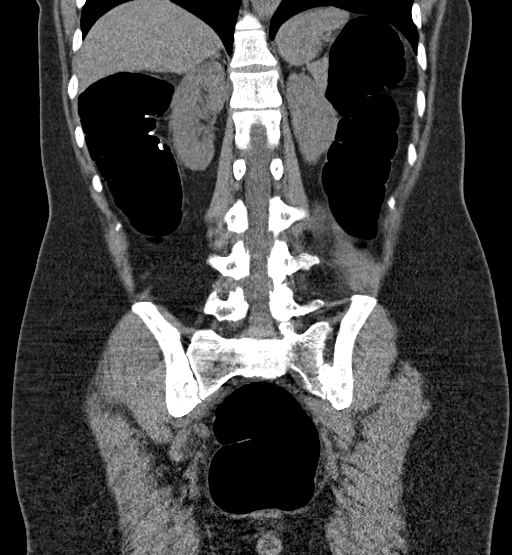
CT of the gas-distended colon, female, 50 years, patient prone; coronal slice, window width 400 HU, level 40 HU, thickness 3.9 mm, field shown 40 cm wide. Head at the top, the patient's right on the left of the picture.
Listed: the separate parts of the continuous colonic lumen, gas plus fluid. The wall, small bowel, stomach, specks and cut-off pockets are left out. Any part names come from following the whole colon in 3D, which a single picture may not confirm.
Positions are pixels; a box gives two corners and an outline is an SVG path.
The open lumen of the colon shows in 3 places.
Hepatic flexure running into the ascending colon, on the patient's right, at outline M121 74L149 79L169 93L162 112L142 116L143 120L154 121L144 135L157 138L159 151L167 148L180 189L178 222L161 235L141 230L118 203L110 185L114 178H106L97 162L107 155L92 157L80 113L83 93L94 84Z: 5.1 cm wide, gas, with bright residue at its wall. Rectum near the sigmoid colon, across the midline, at x1=210 y1=384 x2=317 y2=511: 5.8 cm wide, filled with gas. Descending colon running into the left colic (splenic) flexure, on the patient's left, at x1=323 y1=17 x2=403 y2=237: 5.1 cm wide, gas-filled, no fluid.